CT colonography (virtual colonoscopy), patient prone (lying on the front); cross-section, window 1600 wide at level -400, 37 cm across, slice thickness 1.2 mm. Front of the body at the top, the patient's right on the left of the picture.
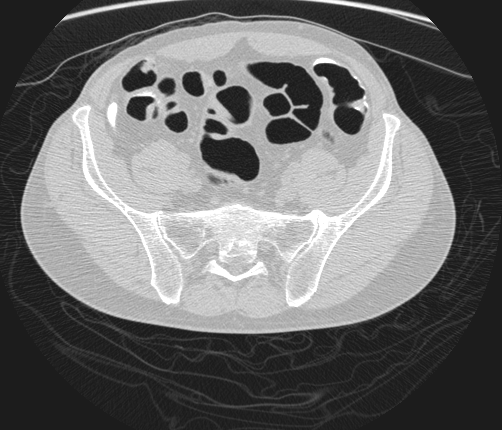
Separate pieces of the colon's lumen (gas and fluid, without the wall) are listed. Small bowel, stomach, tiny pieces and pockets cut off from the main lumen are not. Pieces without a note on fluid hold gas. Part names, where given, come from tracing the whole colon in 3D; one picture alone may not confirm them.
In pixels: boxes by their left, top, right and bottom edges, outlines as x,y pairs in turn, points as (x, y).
The slice lies about 6 cm below the top of the iliac crests. 4 separate pieces of colon lumen.
1. Sigmoid colon, near the midline: (l=201, t=135, r=258, b=179); 2.5 cm wide.
2. Sigmoid colon, near the midline: (l=204, t=119, r=225, b=133); 0.8 cm wide.
3. Sigmoid colon, near the midline: (l=217, t=86, r=249, b=122); 1.9 cm wide.
4. Sigmoid colon, on the patient's left: outline (319,58,336,61,363,90,361,97,346,100,342,105,352,108,362,115,359,128,354,133,344,131,335,121,334,113,339,104,333,102,336,93,328,78,324,75,318,75,314,69,314,62); 1.8 cm wide; fluid fills about 5%, contrast-tagged, about 920 HU, up to 7 mm deep, fluid at (l=314, t=58, r=339, b=66).